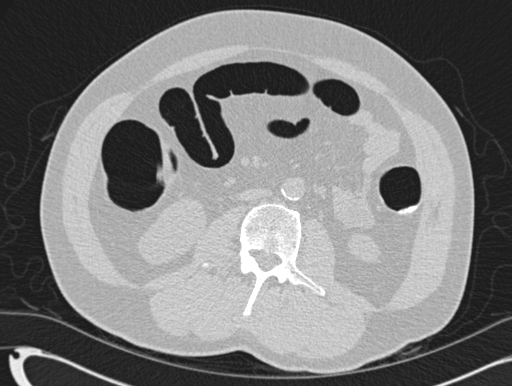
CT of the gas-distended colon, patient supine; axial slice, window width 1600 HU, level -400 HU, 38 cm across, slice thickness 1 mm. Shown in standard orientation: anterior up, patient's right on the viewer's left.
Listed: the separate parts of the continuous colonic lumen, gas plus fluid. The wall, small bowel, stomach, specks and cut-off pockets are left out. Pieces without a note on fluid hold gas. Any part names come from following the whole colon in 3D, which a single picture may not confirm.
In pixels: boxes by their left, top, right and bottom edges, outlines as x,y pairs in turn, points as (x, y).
Level: about 5 cm above the top of the iliac crests. 2 separate pieces of colon lumen.
| Part | Side | Place | Width | Content |
| --- | --- | --- | --- | --- |
| ascending colon near the cecum | on the patient's right | (l=102, t=120, r=163, b=210) | 4.3 cm | gas |
| descending colon | on the patient's left | (l=380, t=167, r=420, b=213) | 2.9 cm | fluid fills about 10%, tagged bright, near 420 HU, fluid at (l=393, t=203, r=418, b=213) |